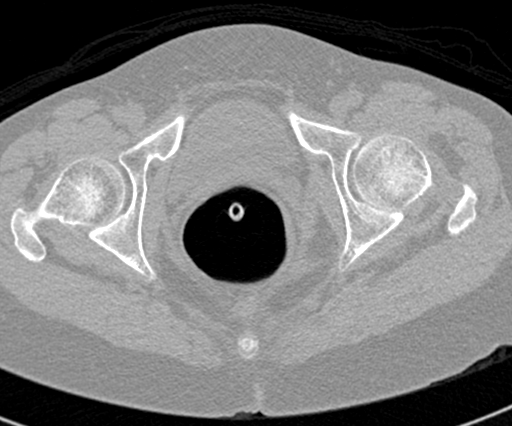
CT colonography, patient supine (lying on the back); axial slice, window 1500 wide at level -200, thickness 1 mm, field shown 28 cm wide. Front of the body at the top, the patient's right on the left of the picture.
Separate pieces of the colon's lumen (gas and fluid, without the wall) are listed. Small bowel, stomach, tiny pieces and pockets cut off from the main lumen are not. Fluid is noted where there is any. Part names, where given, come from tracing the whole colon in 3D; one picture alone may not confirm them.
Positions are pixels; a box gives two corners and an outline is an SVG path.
The slice lies about 13 cm below the top of the iliac crests. The open lumen of the colon shows in one place.
Rectum, near the midline, at x1=184 y1=188 x2=284 y2=281: 4.9 cm wide.
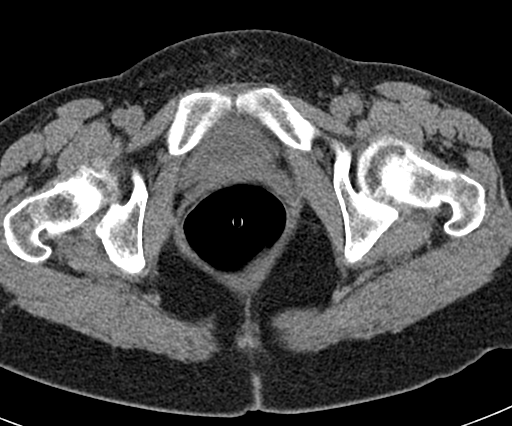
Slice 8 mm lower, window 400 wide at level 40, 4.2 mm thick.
The open lumen of the colon shows in one place.
Rectum, near the midline, at x1=185 y1=187 x2=283 y2=263: 3.6 cm wide.
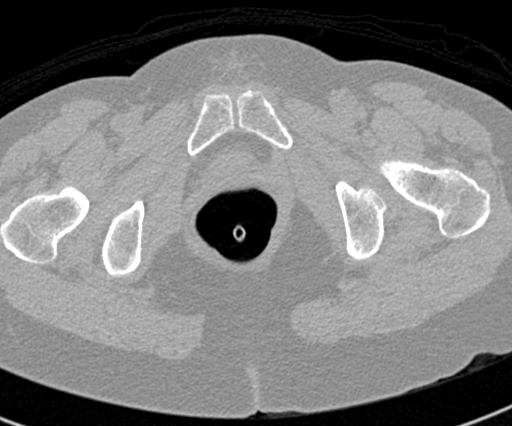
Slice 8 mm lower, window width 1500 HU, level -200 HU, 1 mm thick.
The open lumen of the colon shows in one place.
Rectum, near the midline, at x1=197 y1=189 x2=275 y2=260: 3.5 cm wide.